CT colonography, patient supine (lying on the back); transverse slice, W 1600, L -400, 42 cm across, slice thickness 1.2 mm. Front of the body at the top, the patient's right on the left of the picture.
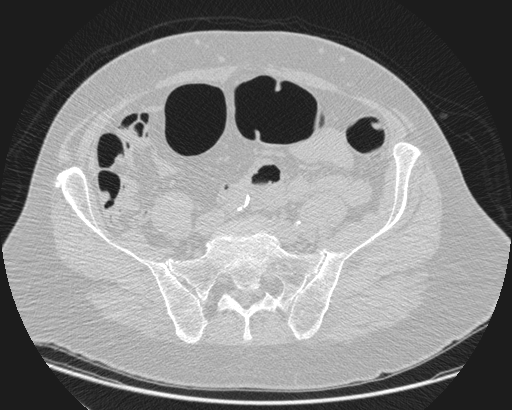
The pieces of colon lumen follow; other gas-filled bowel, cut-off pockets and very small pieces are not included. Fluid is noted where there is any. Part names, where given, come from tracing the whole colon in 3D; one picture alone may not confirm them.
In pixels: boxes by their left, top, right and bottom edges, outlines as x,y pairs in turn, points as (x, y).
Height: about 6 cm below the iliac crests. 3 separate pieces of colon lumen.
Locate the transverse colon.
On the patient's right, (l=165, t=84, r=225, b=155), 4.9 cm wide; near the midline, (l=235, t=76, r=316, b=143), 4.3 cm wide.
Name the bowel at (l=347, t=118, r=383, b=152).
Junction of the sigmoid and descending colon, 2.2 cm wide.
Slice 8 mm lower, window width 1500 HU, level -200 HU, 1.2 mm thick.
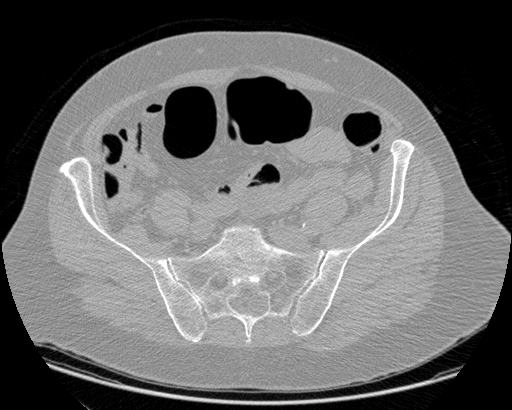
3 separate pieces of colon lumen.
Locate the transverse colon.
On the patient's right, (l=163, t=87, r=215, b=157), 4.1 cm wide; near the midline, (l=227, t=77, r=311, b=143), 5.0 cm wide.
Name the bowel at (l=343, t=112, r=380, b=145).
Junction of the sigmoid and descending colon, 2.5 cm wide.
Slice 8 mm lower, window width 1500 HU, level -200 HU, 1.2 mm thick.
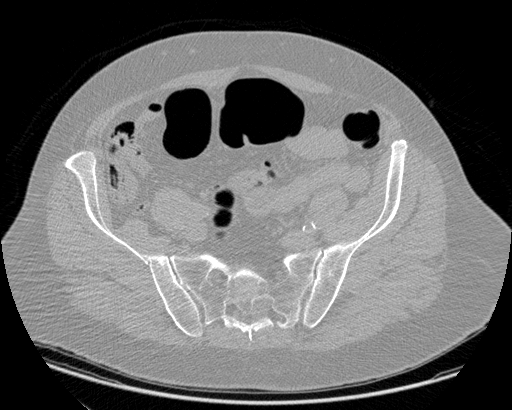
5 separate pieces of colon lumen.
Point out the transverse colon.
On the patient's right, (l=163, t=89, r=210, b=158), 3.7 cm wide; near the midline, (l=220, t=79, r=303, b=147), 5.0 cm wide.
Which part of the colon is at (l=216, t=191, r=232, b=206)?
Sigmoid colon, 1.1 cm wide.
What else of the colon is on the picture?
Sigmoid colon, near the midline, (l=215, t=210, r=229, b=225), 1.0 cm wide.
Sigmoid colon, on the patient's left, (l=343, t=111, r=378, b=147), 2.1 cm wide.